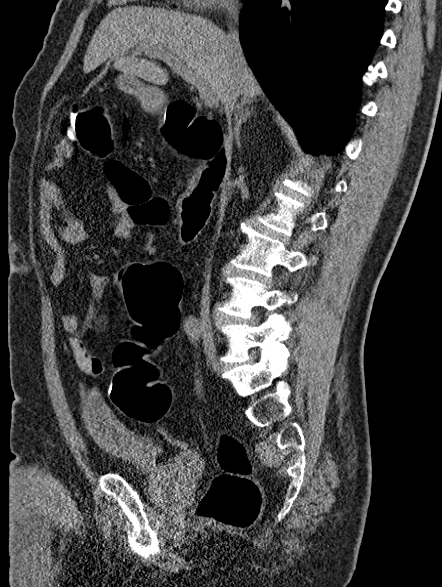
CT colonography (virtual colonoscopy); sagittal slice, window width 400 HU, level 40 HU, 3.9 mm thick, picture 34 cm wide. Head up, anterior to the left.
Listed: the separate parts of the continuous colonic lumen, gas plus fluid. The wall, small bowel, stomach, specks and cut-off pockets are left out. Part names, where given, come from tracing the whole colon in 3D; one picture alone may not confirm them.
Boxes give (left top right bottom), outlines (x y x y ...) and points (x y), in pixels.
Position: prone (face down), as the fluid layers on the front side.
The plane lies 3 cm right of the midline. 7 separate pieces of colon lumen.
Transverse colon at (70 113 108 151): 2.4 cm wide, about 15% fluid, tagged (500 HU), up to 7 mm deep, fluid at (70 113 78 138). Sigmoid colon near the rectum at (111 365 170 420): 2.5 cm wide, gas-filled, no fluid. Sigmoid colon at (116 345 141 364): 1.4 cm wide, gas only. Sigmoid colon at (124 264 181 342): 4.2 cm wide, gas only. Ascending colon near the right colic (hepatic) flexure at outline (179 102 184 103 193 112 184 127 185 131 198 119 204 120 207 124 213 123 217 127 219 142 216 149 209 154 197 155 186 152 166 134 168 110 173 104): 2.5 cm wide, no fluid. Rectum at (198 475 259 525): 3.5 cm wide, filled with gas. Rectum at outline (226 439 227 441 232 442 233 445 235 444 240 447 249 468 246 472 227 469 221 464 220 453 222 450 223 443 224 441 226 441): 1.8 cm wide, gas-filled, no fluid.